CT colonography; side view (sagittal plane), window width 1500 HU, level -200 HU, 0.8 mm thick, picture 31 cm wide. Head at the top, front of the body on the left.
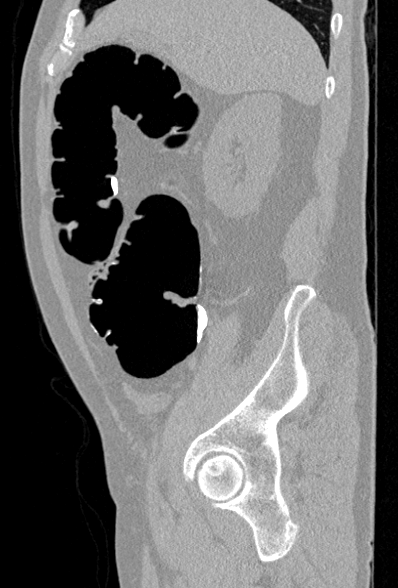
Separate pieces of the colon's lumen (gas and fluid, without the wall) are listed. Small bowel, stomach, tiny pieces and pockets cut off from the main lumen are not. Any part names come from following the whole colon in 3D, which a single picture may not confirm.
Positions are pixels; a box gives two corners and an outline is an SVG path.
Patient supine: fluid settles along the posterior wall.
The plane lies 8 cm right of the midline. Colon lumen: 3 pieces.
| Part | Place | Width | Content |
| --- | --- | --- | --- |
| transverse colon running into the right colic (hepatic) flexure | outline M111 45L130 49L134 65L146 54L158 59L162 70L169 67L179 83L172 97L186 94L197 115L188 129L175 124L153 137L138 125L140 112L132 119L116 103L110 108L116 168L104 177L116 179L117 192L95 203L107 209L118 200L122 217L109 253L88 263L60 241L64 229L70 242L79 222L59 221L53 212L55 199L65 196L57 194L52 166L66 160L53 155L52 135L63 128L54 108L62 84L85 54Z | 4.4 cm | a little fluid, tagged (2790 HU), up to 6 mm deep, fluid at x1=110 y1=177 x2=117 y2=195 |
| stretch from the ascending colon to the cecum | x1=90 y1=195 x2=206 y2=377 | 5.6 cm | under 5% fluid, contrast-tagged, about 2250 HU, up to 9 mm deep, fluid at x1=195 y1=305 x2=206 y2=342 |
| ascending colon near the right colic (hepatic) flexure | x1=166 y1=134 x2=186 y2=147 | 0.9 cm | gas only |